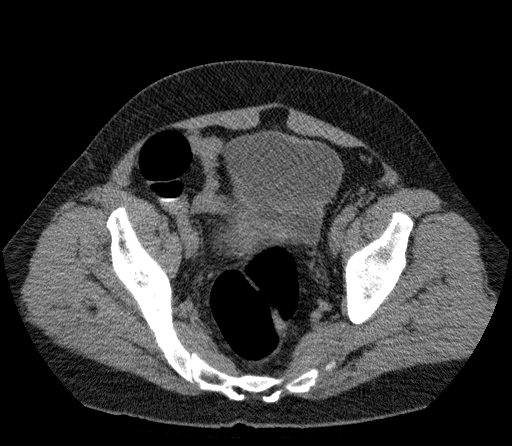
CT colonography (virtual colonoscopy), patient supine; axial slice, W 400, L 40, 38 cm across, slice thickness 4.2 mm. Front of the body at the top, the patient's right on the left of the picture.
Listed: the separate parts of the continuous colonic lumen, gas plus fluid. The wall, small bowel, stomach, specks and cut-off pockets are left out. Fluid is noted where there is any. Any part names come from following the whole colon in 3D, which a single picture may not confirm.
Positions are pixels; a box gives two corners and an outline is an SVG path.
The slice lies about 11 cm below the iliac crests. Colon lumen: 3 pieces.
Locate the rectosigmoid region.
Near the midline, x1=211 y1=272 x2=273 y2=356, 3.7 cm wide; near the midline, outline M271 254L282 255L288 261L292 271L294 302L287 312L284 311L283 306L274 295L273 289H265L252 275L251 269L254 264L261 258Z, 2.5 cm wide.
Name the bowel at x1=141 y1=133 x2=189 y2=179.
Cecum, 3.2 cm wide.